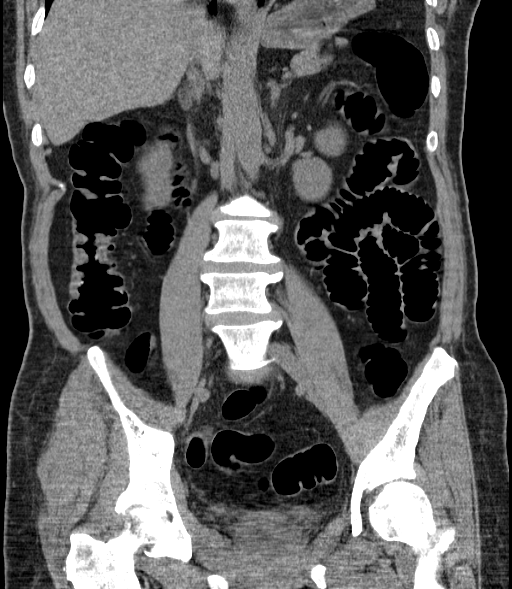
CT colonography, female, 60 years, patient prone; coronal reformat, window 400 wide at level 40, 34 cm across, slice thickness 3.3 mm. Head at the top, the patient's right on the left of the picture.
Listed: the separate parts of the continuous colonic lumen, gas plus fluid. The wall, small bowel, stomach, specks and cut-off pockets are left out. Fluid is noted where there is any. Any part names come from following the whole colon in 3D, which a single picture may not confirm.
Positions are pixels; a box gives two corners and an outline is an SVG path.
8 separate pieces of colon lumen.
1. Right colic (hepatic) flexure running into the ascending colon, on the patient's right: outline M94 124L105 129L114 126L132 147L130 156L124 160L111 148L105 149L107 156L119 167V171L115 176L100 172L97 178L101 183L117 182V191H105L101 194L88 186H76L74 182L75 175L86 178L90 172L71 163V149L81 148L83 146L80 142L90 146L96 144L95 139H87L84 135L88 126Z; 1.7 cm wide.
2. Ascending colon, on the patient's right: x1=72 y1=196 x2=129 y2=234; 2.0 cm wide.
3. Cecum near the ascending colon, on the patient's right: outline M92 264L104 266L103 270L107 276L119 278L110 290L125 300L111 304L107 311L127 310L128 316L122 319L125 322L115 323L114 327L103 325L89 329L79 328L75 324V319L82 318L81 324L83 325L85 320L92 316L88 311L73 307L78 306L82 299L81 289L91 276L87 269L78 267Z; 2.0 cm wide.
4. Right colic (hepatic) flexure, on the patient's right: x1=124 y1=123 x2=142 y2=142; 0.8 cm wide.
5. Sigmoid colon, near the midline: x1=213 y1=431 x2=270 y2=462; 1.6 cm wide.
6. Sigmoid colon, on the patient's left: outline M318 446L327 447L333 455L334 471L332 476L326 477L322 471L317 473L318 476L311 469V477L314 483L312 486L308 487L307 484L305 486L303 478L299 475L295 481L297 489L291 492L278 490L273 480L277 467L285 460H293L300 454L309 455L311 450Z; 1.6 cm wide.
7. Descending colon running into the splenic flexure, on the patient's left: outline M369 35L394 37L421 55L426 88L417 106L397 105L386 97L378 78V71L384 66L386 57L374 63L357 48L360 37Z; 3.1 cm wide.
8. Sigmoid-descending junction, on the patient's left: x1=366 y1=348 x2=405 y2=394; 1.7 cm wide.